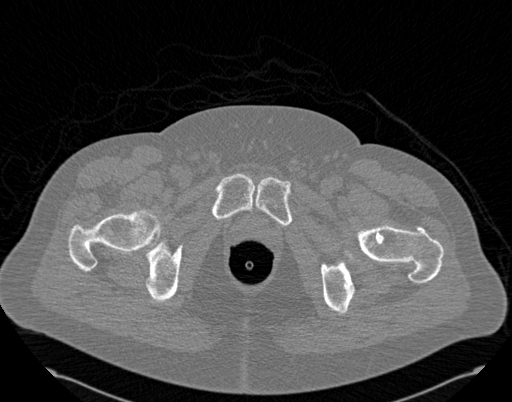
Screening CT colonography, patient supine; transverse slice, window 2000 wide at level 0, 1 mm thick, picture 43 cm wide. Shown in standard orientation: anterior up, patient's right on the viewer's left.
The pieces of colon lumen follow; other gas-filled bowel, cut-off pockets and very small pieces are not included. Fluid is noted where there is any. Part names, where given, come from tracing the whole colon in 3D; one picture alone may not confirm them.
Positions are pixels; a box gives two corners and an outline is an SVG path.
The slice lies about 17 cm below the iliac crests. One piece of colon lumen.
Rectum, near the midline, at x1=229 y1=241 x2=272 y2=283: 3.4 cm wide.